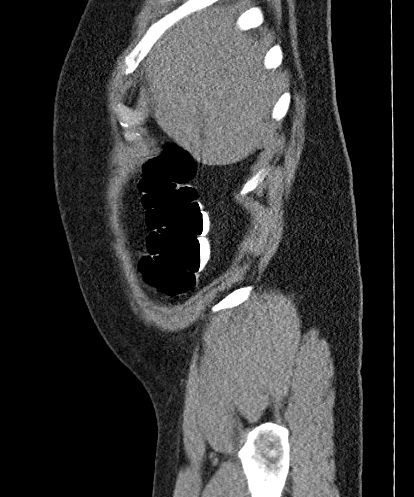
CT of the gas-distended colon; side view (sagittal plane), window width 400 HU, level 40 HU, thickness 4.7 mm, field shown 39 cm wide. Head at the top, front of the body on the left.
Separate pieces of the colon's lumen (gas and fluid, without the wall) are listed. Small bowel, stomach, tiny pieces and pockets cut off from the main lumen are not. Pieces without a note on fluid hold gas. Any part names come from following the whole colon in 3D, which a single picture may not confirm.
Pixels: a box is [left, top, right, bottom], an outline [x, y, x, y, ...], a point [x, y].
The fluid lies against the back wall of the bowel, so the patient is supine (face up).
The plane lies 15 cm right of the midline. One piece of colon lumen.
1. Loop of colon: [139, 151, 208, 293]; 3.8 cm wide; about 5% fluid, tagged (770 HU), up to 14 mm deep, fluid at [200, 211, 208, 235] and [194, 237, 208, 270].